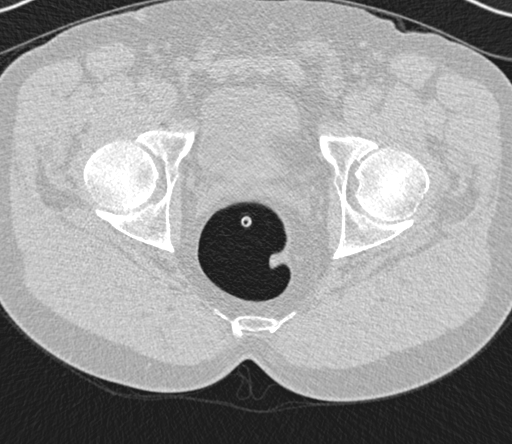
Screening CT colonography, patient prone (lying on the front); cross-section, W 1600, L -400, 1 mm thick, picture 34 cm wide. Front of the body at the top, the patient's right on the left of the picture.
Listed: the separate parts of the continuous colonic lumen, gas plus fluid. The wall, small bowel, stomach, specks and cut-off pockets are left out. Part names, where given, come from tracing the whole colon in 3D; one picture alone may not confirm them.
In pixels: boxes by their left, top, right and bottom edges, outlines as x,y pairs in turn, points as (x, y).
Level: about 15 cm below the top of the iliac crests. The open lumen of the colon shows in one place.
| Part | Side | Place | Width | Content |
| --- | --- | --- | --- | --- |
| rectum | near the midline | (l=198, t=204, r=289, b=300) | 4.8 cm | gas-filled, no fluid |